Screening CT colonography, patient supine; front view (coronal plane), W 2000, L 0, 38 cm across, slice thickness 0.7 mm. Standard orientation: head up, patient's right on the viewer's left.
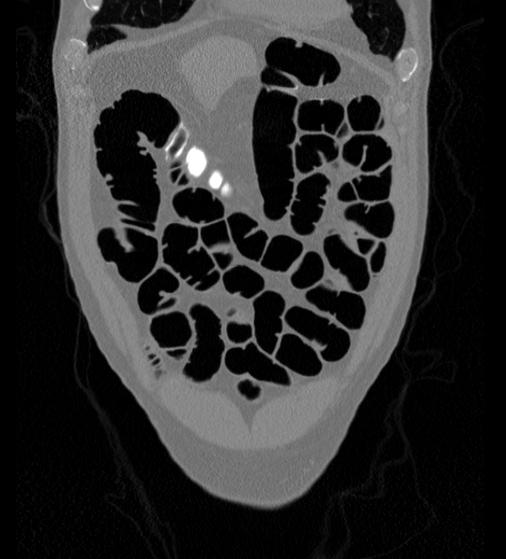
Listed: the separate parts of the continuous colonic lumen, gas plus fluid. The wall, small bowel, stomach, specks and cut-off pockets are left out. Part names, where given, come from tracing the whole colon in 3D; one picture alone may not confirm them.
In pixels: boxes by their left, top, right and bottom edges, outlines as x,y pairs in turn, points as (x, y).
The open lumen of the colon shows in 7 places.
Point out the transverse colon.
On the patient's right, outline (129,90,159,95,170,103,178,117,161,147,156,147,155,140,149,140,143,131,135,131,135,144,145,149,138,152,144,156,148,153,155,166,152,177,159,201,155,219,150,222,153,229,123,221,138,220,122,212,119,206,137,202,113,196,114,185,107,182,114,178,109,172,104,176,97,161,97,152,103,149,97,147,94,132,101,124,101,113,114,109,114,102), 3.0 cm wide, a trace of fluid; on the patient's right, outline (106,228,112,230,113,237,125,253,134,250,134,246,127,236,128,228,156,240,156,260,148,273,138,281,127,280,120,274,118,265,114,261,105,259,98,236,101,230), 2.2 cm wide, filled with gas; on the patient's right, outline (180,126,187,131,187,144,197,146,207,157,205,170,200,176,194,177,190,175,185,163,184,154,176,155,166,148), 1.7 cm wide, filled with fluid, tagged bright, near 1260 HU; near the midline, outline (213,170,218,170,221,173,224,180,228,182,230,185,231,189,228,194,223,194,220,189,214,189,209,185,208,180,210,173), 1.2 cm wide, filled with fluid, tagged (1080 HU); near the midline, outline (279,38,293,40,297,48,305,43,332,55,339,71,324,84,323,71,313,85,303,83,292,73,274,69,296,87,292,92,296,102,291,117,294,137,286,145,291,151,293,177,287,179,292,182,291,197,281,217,271,219,264,210,255,164,253,118,265,84,262,72,269,67,267,47), 2.9 cm wide, almost all gas.
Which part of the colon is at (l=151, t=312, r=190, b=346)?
Cecum, 2.4 cm wide, gas-filled, no fluid.
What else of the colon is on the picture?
Descending colon, on the patient's left, (l=371, t=242, r=384, b=271), 0.9 cm wide, gas only.